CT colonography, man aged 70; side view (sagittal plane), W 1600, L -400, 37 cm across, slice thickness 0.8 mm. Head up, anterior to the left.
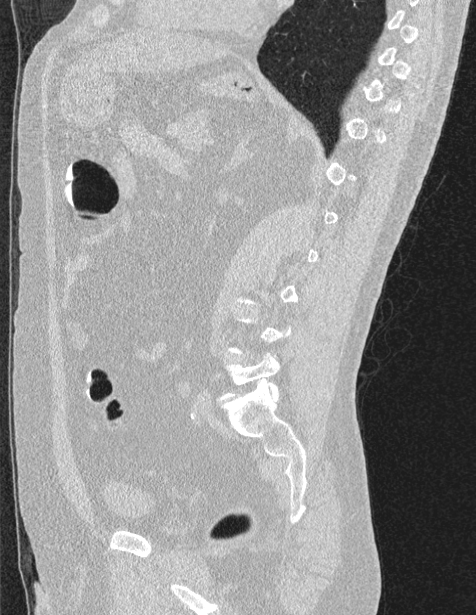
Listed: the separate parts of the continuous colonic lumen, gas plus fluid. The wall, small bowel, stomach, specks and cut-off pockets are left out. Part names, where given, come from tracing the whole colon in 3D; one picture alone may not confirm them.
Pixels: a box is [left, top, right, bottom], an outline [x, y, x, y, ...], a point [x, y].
The fluid lies against the front wall of the bowel, so the patient is prone (lying on the front).
The plane lies 3 cm left of the midline. 4 separate pieces of colon lumen.
Transverse colon at [66, 160, 117, 212]: 3.5 cm wide, about 10% fluid, contrast-tagged, about 670 HU, up to 8 mm deep, fluid at [66, 166, 75, 205]. Sigmoid colon at [86, 370, 111, 399]: 1.7 cm wide, about 15% fluid, contrast-tagged, about 360 HU, up to 5 mm deep, fluid at [86, 374, 92, 390]. Sigmoid colon at [107, 400, 121, 419]: 0.7 cm wide, gas only. Rectum at outline [230, 516, 233, 518, 234, 516, 238, 519, 239, 517, 244, 517, 245, 519, 246, 518, 248, 525, 247, 524, 244, 528, 245, 530, 242, 529, 241, 531, 231, 535, 229, 534, 228, 536, 219, 535, 218, 537, 217, 535, 215, 536, 212, 534, 214, 528, 222, 520, 223, 521, 225, 518, 226, 519]: 1.4 cm wide, no fluid.